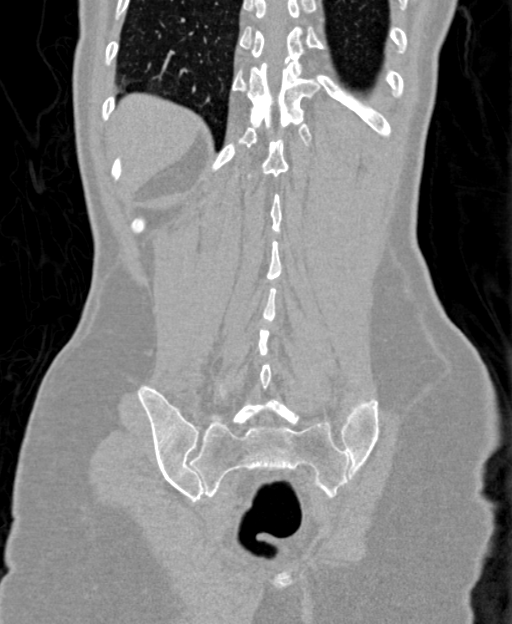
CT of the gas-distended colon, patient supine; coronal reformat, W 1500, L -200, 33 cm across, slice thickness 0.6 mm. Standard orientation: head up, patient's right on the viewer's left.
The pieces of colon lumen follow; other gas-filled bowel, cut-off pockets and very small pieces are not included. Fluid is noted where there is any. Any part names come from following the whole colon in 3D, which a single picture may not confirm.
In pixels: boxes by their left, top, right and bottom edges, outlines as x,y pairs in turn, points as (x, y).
One piece of colon lumen.
Colonic loop, near the midline, at outline (277,482,285,483,293,492,300,511,299,525,290,535,282,537,266,531,257,532,255,540,274,549,274,553,268,556,257,554,241,542,241,524,260,489): 3.0 cm wide.